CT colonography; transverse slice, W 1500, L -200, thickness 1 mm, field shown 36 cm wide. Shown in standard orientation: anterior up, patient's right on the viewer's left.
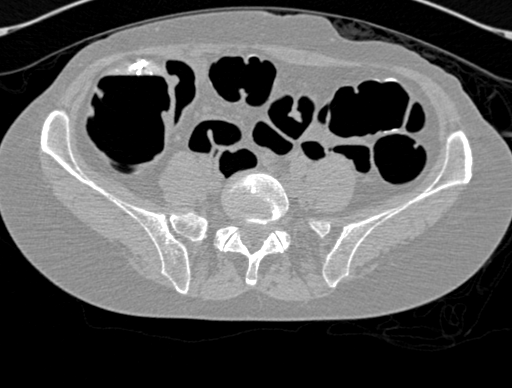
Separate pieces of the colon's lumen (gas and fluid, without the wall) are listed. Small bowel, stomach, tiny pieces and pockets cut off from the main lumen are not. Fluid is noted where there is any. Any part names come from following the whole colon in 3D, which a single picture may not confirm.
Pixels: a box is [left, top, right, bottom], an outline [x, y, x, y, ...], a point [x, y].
Patient prone: fluid settles along the anterior wall.
Level: about 4 cm below the iliac crests. The open lumen of the colon shows in 5 places.
1. Cecum, on the patient's right: [87, 60, 169, 171]; 4.8 cm wide; fluid fills about 10%, tagged (330 HU), up to 12 mm deep, fluid at [109, 60, 162, 76].
2. Transverse colon, near the midline: [209, 57, 275, 105]; 2.4 cm wide.
3. Transverse colon, on the patient's left: [318, 81, 408, 136]; 3.2 cm wide; gas, with bright residue at its wall.
4. Sigmoid colon near the descending colon, on the patient's left: [374, 134, 425, 183]; 2.9 cm wide.
5. Transverse colon, on the patient's left: [406, 103, 423, 131]; 1.1 cm wide.